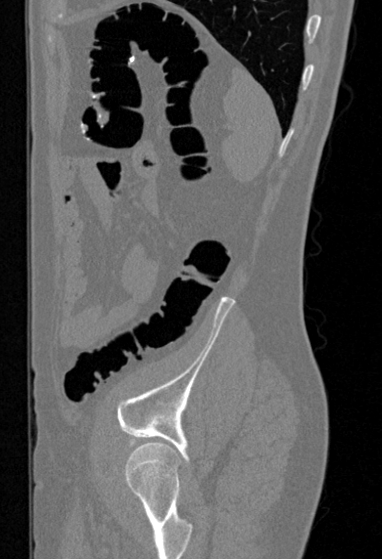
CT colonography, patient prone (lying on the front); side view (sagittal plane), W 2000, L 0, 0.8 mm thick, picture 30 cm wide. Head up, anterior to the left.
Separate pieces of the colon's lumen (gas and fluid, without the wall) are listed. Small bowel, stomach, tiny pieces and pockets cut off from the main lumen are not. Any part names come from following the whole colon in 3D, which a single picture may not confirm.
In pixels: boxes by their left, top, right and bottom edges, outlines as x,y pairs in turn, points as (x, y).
The plane lies 10 cm left of the midline. 6 separate pieces of colon lumen.
1. Sigmoid colon near the descending colon: outline (126,333,132,336,137,349,135,353,140,358,137,358,131,350,123,348,121,352,126,357,126,361,117,371,109,370,108,376,103,378,100,372,95,370,93,376,98,382,95,380,92,382,94,389,83,393,79,400,71,399,66,393,65,377,76,366,81,353,91,354,95,350,99,351); 2.1 cm wide; gas-filled, no fluid.
2. Stretch from the descending colon to the transverse colon: outline (142,3,161,9,162,22,168,13,181,17,180,25,186,23,198,41,192,51,204,53,207,63,188,97,190,122,172,124,166,109,175,103,168,102,168,92,188,81,168,83,163,69,168,56,157,61,129,40,124,65,135,75,140,103,121,107,140,115,141,132,130,146,110,146,87,135,83,122,88,108,100,129,110,120,100,101,106,92,92,89,100,78,91,76,90,54,102,48,94,44,95,32,105,18,117,20,118,9,129,13,130,5,141,10); 2.7 cm wide; gas, with bright residue at its wall.
3. Sigmoid-descending junction: outline (178,277,183,282,191,280,211,290,201,300,190,317,190,323,183,328,184,331,179,336,161,346,146,344,143,347,134,330,142,324,148,325,155,313,164,316,161,306,167,304,164,299,166,293); 2.6 cm wide; gas only.
4. Descending colon: (l=171, t=127, r=204, b=155); 2.1 cm wide; filled with gas.
5. Descending colon: (l=181, t=157, r=206, b=178); 1.2 cm wide; gas-filled, no fluid.
6. Descending colon: outline (205,241,212,241,220,244,229,258,223,271,217,276,200,271,192,263,184,263,185,260,189,258,192,250,199,243); 2.5 cm wide; no fluid.